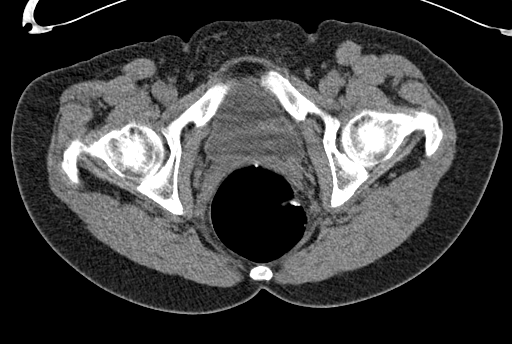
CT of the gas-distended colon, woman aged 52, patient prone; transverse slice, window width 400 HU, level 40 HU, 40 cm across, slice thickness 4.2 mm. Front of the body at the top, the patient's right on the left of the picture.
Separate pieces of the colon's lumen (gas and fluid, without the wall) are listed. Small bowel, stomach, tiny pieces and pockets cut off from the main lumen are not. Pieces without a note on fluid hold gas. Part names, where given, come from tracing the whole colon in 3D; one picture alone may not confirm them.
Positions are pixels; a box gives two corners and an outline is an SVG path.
Level: about 16 cm below the iliac crests. Colon lumen: one piece.
1. Rectum, across the midline: x1=212 y1=169 x2=304 y2=261; 5.3 cm wide.